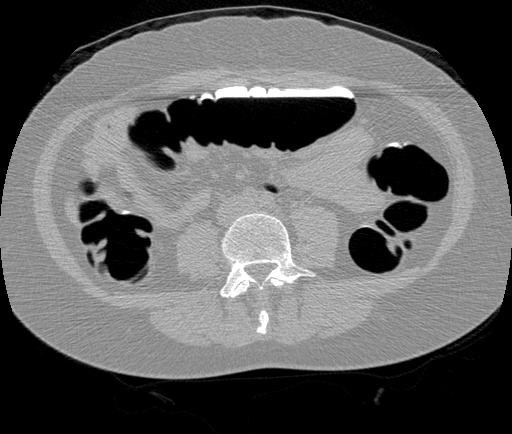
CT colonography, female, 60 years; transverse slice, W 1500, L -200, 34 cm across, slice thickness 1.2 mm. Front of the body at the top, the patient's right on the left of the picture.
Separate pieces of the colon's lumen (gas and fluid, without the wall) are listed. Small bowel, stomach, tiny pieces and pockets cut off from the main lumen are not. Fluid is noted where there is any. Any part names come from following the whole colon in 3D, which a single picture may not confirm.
Pixels: a box is [left, top, right, bottom], an outline [x, y, x, y, ...], a point [x, y].
The fluid lies against the anterior wall of the bowel, so the patient is prone.
Height: about 2 cm above the top of the iliac crests. The open lumen of the colon shows in 5 places.
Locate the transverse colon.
Across the midline, outline [234, 86, 266, 90, 323, 90, 338, 86, 351, 93, 354, 109, 339, 127, 294, 150, 280, 149, 272, 140, 268, 147, 255, 143, 243, 146, 225, 138, 220, 144, 209, 141, 203, 145, 189, 134, 178, 141, 179, 151, 167, 145, 158, 148, 159, 153, 171, 159, 169, 167, 159, 163, 129, 134, 143, 113, 158, 111, 170, 123, 168, 108, 175, 101, 195, 100, 199, 106, 203, 94], 4.0 cm wide, 15% of it is fluid, contrast-tagged, about 950 HU, up to 11 mm deep, fluid at [199, 86, 352, 102]; on the patient's left, [368, 145, 447, 200], 3.1 cm wide, gas-filled; some tagged residue lies along the wall.
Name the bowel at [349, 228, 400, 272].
Descending colon, 2.4 cm wide.
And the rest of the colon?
Ascending colon, on the patient's right, outline [90, 201, 103, 203, 108, 210, 118, 215, 141, 217, 150, 224, 150, 231, 138, 227, 133, 229, 139, 237, 149, 239, 145, 247, 147, 259, 133, 276, 118, 279, 111, 275, 104, 262, 107, 256, 104, 248, 108, 243, 105, 236, 96, 243, 83, 241, 83, 228, 101, 221, 107, 214, 102, 209, 82, 221, 81, 206], 2.7 cm wide.
Descending colon, on the patient's left, [384, 202, 426, 231], 1.9 cm wide.
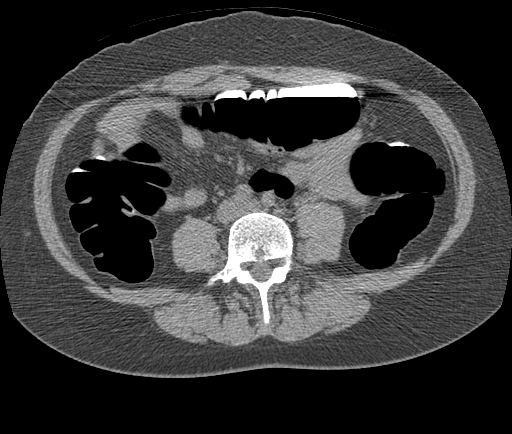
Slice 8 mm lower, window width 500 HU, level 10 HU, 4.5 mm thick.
The open lumen of the colon shows in 5 places.
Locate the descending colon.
On the patient's left, outline [405, 196, 430, 198, 431, 213, 426, 222, 394, 251, 392, 261, 377, 267, 363, 264, 355, 257, 350, 245, 356, 228, 366, 219, 374, 217, 386, 201], 3.0 cm wide.
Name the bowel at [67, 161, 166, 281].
Ascending colon near the cecum, 3.0 cm wide, gas-filled; some tagged residue lies along the wall.
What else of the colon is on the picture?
Cecum near the ascending colon, on the patient's right, [129, 146, 151, 160], 0.9 cm wide.
Transverse colon, near the midline, [204, 83, 357, 149], 3.8 cm wide, 20% of it is fluid, tagged (1050 HU), fluid at [217, 83, 355, 103].
Transverse colon, on the patient's left, [353, 144, 441, 194], 2.9 cm wide, gas-filled; some tagged residue lies along the wall.
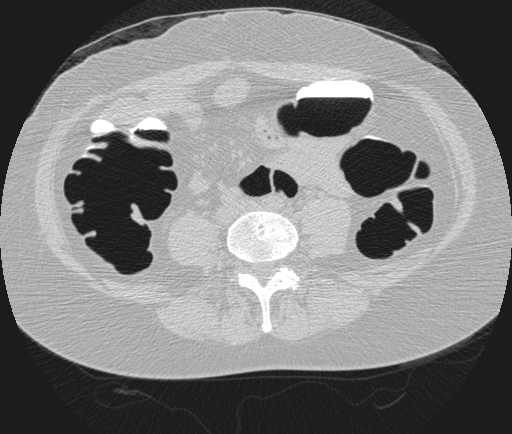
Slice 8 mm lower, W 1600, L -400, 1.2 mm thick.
The open lumen of the colon shows in 6 places.
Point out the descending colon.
On the patient's left, outline [421, 188, 430, 190, 432, 194, 429, 228, 422, 231, 408, 220, 406, 224, 416, 234, 411, 239, 405, 238, 404, 245, 393, 249, 390, 255, 371, 257, 360, 251, 356, 238, 364, 221, 374, 219, 375, 213, 386, 203, 402, 214, 403, 203, 399, 194], 2.5 cm wide.
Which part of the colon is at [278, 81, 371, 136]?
Transverse colon, 3.7 cm wide, fluid fills about 30%, tagged bright, near 1190 HU, up to 13 mm deep, fluid at [297, 81, 371, 99].
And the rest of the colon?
Ascending colon near the cecum, on the patient's right, outline [98, 120, 109, 122, 133, 147, 167, 152, 171, 164, 157, 167, 176, 179, 174, 189, 162, 189, 170, 198, 158, 217, 144, 218, 135, 202, 129, 204, 129, 217, 150, 233, 145, 250, 151, 254, 149, 264, 132, 273, 120, 272, 86, 243, 96, 230, 81, 233, 72, 219, 84, 212, 84, 200, 71, 203, 65, 194, 68, 175, 82, 173, 74, 164, 99, 163, 103, 157, 89, 151, 109, 145, 93, 140, 113, 133, 95, 134], 3.8 cm wide, a little fluid, tagged (1100 HU), up to 10 mm deep, fluid at [95, 120, 118, 134].
Cecum, on the patient's right, [130, 118, 167, 140], 1.4 cm wide, fluid fills about 55%, contrast-tagged, about 1110 HU, up to 9 mm deep, fluid at [130, 118, 165, 131].
Transverse colon, on the patient's left, [341, 139, 415, 196], 3.5 cm wide, gas-filled; some tagged residue lies along the wall.
Transverse colon, on the patient's left, [416, 162, 428, 177], 0.8 cm wide.